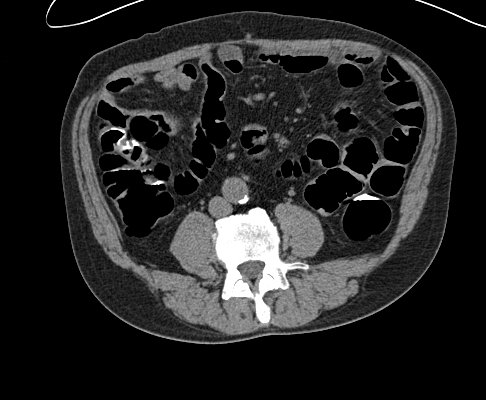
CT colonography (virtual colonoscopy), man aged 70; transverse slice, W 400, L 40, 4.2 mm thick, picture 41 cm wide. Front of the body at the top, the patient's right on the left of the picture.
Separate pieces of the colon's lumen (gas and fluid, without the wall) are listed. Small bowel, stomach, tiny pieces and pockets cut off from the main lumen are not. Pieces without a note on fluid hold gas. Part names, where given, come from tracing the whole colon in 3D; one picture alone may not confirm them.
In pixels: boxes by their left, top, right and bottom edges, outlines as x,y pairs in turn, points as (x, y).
Patient prone (face down): fluid settles along the anterior wall.
The slice lies about 2 cm above the top of the iliac crests. Colon lumen: 5 pieces.
1. Upper cecum or lowest ascending colon, on the patient's right: (l=101, t=156, r=122, b=168); 1.0 cm wide.
2. Ascending colon near the cecum, on the patient's right: outline (129,171,137,172,136,178,140,178,142,181,139,182,143,185,156,186,151,188,156,200,167,194,172,201,170,210,158,215,151,223,126,222,120,201,123,201,132,190,136,189,130,185,123,186,114,197,109,190,118,185,120,181,115,179,106,183,104,176,115,172,118,175,119,172,128,173); 2.9 cm wide.
3. Transverse colon, on the patient's right: (l=133, t=119, r=155, b=139); 1.4 cm wide.
4. Transverse colon, on the patient's right: (l=151, t=134, r=163, b=143); 0.6 cm wide.
5. Descending colon, on the patient's left: (l=344, t=194, r=389, b=238); 2.7 cm wide; fluid fills about 10%, tagged bright, near 1290 HU, up to 7 mm deep, fluid at (l=355, t=194, r=377, b=201).